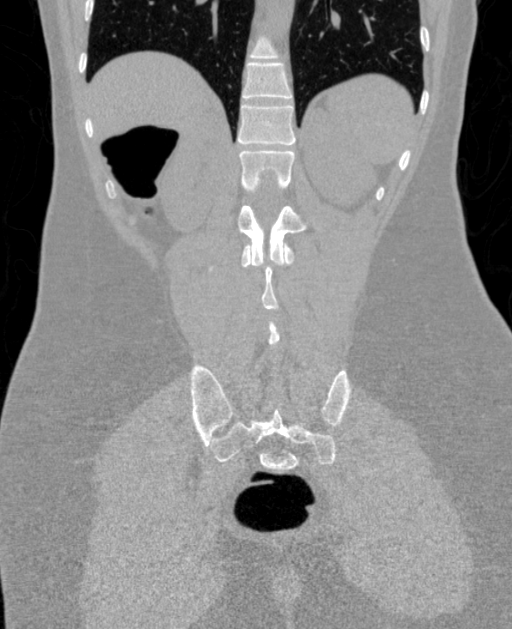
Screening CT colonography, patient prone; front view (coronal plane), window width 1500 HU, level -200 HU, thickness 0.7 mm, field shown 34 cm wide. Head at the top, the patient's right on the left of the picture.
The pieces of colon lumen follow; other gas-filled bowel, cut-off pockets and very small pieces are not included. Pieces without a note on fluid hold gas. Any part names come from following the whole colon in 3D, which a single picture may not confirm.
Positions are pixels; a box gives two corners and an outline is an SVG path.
2 separate pieces of colon lumen.
1. Right colic (hepatic) flexure running into the ascending colon, on the patient's right: outline M148 126L174 131L177 137L152 181L155 192L150 197H140L128 193L116 178L102 144L134 128Z; 3.5 cm wide.
2. Rectum, near the midline: x1=235 y1=473 x2=312 y2=530; 3.0 cm wide.